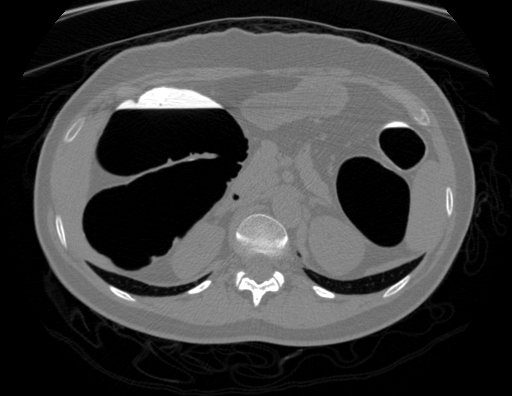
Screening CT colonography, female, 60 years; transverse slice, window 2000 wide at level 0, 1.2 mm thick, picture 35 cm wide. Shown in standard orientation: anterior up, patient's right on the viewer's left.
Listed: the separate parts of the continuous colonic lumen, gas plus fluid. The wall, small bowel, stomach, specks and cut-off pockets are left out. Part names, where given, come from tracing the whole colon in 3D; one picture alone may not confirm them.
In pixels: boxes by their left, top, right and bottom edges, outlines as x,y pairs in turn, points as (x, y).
Patient prone (face down): fluid settles along the anterior wall.
The slice lies about 14 cm above the top of the iliac crests. 3 separate pieces of colon lumen.
Transverse colon running into the hepatic flexure, on the patient's right, at outline (158,87,192,90,219,104,247,140,246,156,236,162,240,168,225,182,222,195,182,236,172,239,166,252,151,255,149,262,138,268,126,269,89,242,83,226,89,201,103,190,126,186,146,174,219,156,215,152,190,151,181,158,168,157,161,164,128,175,103,167,97,148,118,106,127,100,135,102,146,91): 5.3 cm wide, fluid fills about 10%, tagged (980 HU), up to 16 mm deep, fluid at (l=117, t=87, r=221, b=110). Descending colon near the splenic flexure, on the patient's left, at (l=337, t=157, r=409, b=246): 4.4 cm wide, gas-filled, no fluid. Splenic flexure running into the transverse colon, on the patient's left, at (l=380, t=121, r=424, b=168): 2.4 cm wide, fluid fills about 10%, contrast-tagged, about 940 HU, up to 7 mm deep, fluid at (l=383, t=121, r=409, b=130).